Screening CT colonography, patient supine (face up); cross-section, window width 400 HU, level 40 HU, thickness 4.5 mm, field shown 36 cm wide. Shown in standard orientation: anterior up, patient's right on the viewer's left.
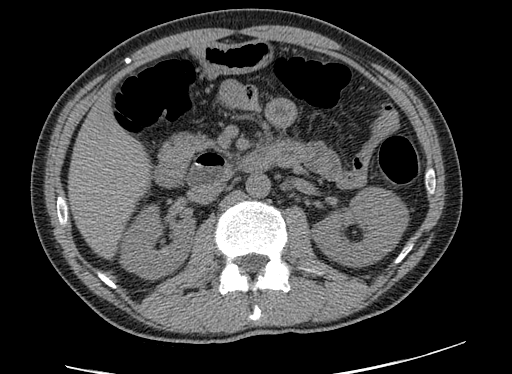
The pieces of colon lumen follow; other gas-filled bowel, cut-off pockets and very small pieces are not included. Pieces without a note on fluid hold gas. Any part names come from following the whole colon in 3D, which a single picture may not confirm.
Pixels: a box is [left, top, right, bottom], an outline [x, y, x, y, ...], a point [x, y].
Level: about 9 cm above the iliac crests. 4 separate pieces of colon lumen.
1. Hepatic flexure, on the patient's right: [118, 61, 187, 124]; 3.0 cm wide.
2. Hepatic flexure running into the ascending colon, on the patient's right: [119, 116, 136, 129]; 0.5 cm wide.
3. Transverse colon, on the patient's left: outline [295, 58, 301, 59, 304, 65, 308, 62, 315, 62, 321, 68, 334, 64, 348, 70, 349, 78, 338, 89, 332, 105, 324, 104, 326, 97, 321, 97, 317, 104, 312, 104, 305, 98, 304, 92, 299, 91, 297, 95, 284, 82, 289, 61]; 2.2 cm wide.
4. Descending colon, on the patient's left: [380, 138, 415, 181]; 2.4 cm wide.